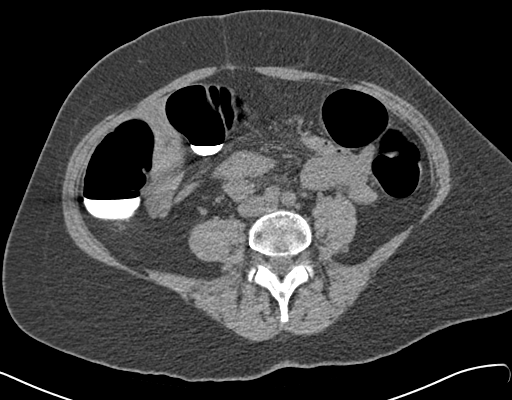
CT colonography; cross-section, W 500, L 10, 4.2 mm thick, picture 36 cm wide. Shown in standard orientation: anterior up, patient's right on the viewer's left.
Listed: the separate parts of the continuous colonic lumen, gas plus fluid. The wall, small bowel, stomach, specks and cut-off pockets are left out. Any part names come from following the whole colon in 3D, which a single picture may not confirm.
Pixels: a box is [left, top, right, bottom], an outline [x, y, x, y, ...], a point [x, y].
Patient supine (lying on the back): fluid settles along the posterior wall.
Level: about 1 cm above the iliac crests. Colon lumen: 4 pieces.
Colon, on the patient's right, at [84, 121, 152, 217]: 3.5 cm wide, fluid fills about 20%, contrast-tagged, about 1010 HU, up to 16 mm deep, fluid at [85, 196, 138, 217]. Colon, on the patient's right, at outline [194, 86, 203, 88, 206, 107, 213, 115, 219, 117, 223, 127, 221, 146, 210, 154, 196, 152, 191, 146, 190, 139, 172, 124, 167, 113, 169, 98, 184, 88]: 2.8 cm wide, about 10% fluid, tagged bright, near 1180 HU, up to 9 mm deep, fluid at [191, 143, 221, 154]. Colon, on the patient's left, at [323, 90, 386, 146]: 3.8 cm wide, no fluid. Colon, on the patient's left, at [373, 159, 417, 195]: 2.5 cm wide, gas only.
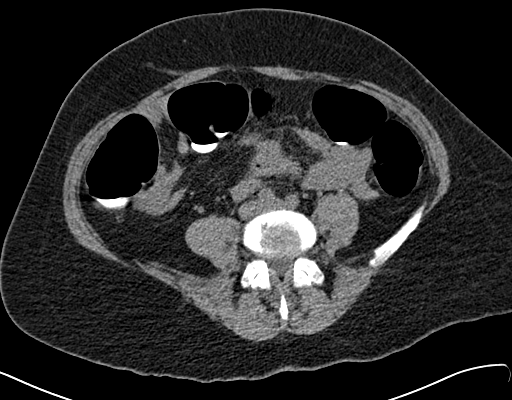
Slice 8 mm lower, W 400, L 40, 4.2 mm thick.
Colon lumen: 5 pieces.
Colon, on the patient's right, at [87, 115, 156, 205]: 3.6 cm wide, fluid fills about 5%, tagged bright, near 540 HU, up to 8 mm deep, fluid at [96, 195, 128, 205]. Colon, on the patient's right, at [169, 84, 247, 151]: 3.1 cm wide, 5% of it is fluid, tagged bright, near 1100 HU, up to 7 mm deep, fluid at [217, 131, 226, 136] and [192, 142, 215, 151]. Colon, near the midline, at [254, 93, 265, 109]: 0.8 cm wide, filled with gas. Colon, on the patient's left, at [314, 87, 384, 142]: 3.4 cm wide, no fluid. Colon, on the patient's left, at [373, 122, 421, 194]: 2.5 cm wide, gas only.
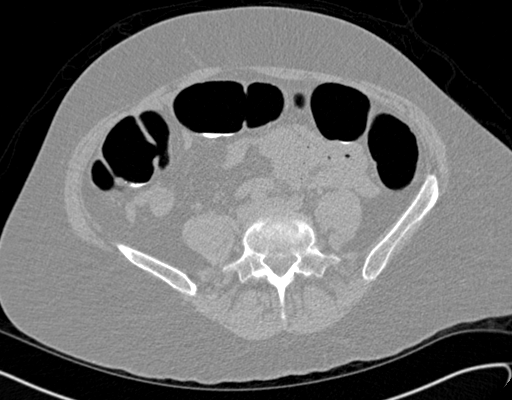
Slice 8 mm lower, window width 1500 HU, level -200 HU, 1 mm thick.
The open lumen of the colon shows in 5 places.
Colon, on the patient's right, at [92, 161, 112, 189]: 1.2 cm wide, gas only. Colon, on the patient's right, at [102, 111, 168, 181]: 3.1 cm wide, gas-filled; some tagged residue lies along the wall. Colon, on the patient's right, at [174, 81, 283, 137]: 4.0 cm wide, under 5% fluid, tagged (1080 HU), up to 4 mm deep, fluid at [200, 132, 221, 137]. Colon, on the patient's left, at [311, 83, 369, 140]: 3.7 cm wide, filled with gas. Colon, on the patient's left, at [368, 114, 417, 188]: 3.2 cm wide, filled with gas.